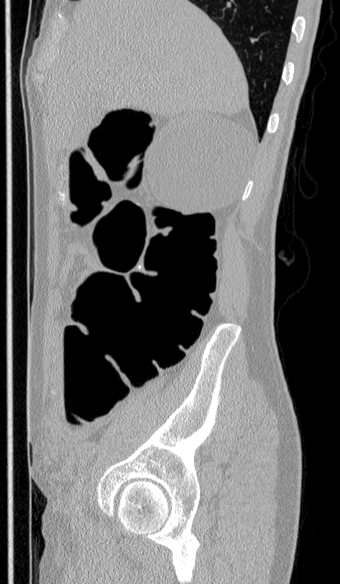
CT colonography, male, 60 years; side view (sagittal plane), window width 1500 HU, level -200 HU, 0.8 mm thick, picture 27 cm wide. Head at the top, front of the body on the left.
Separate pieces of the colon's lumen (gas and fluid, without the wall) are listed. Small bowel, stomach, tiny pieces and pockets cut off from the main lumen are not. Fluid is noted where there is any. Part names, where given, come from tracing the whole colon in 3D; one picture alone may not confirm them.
Positions are pixels; a box gives two corners and an outline is an SVG path.
Patient prone (lying on the front): fluid settles along the anterior wall.
The plane lies 8 cm right of the midline. 5 separate pieces of colon lumen.
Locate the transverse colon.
x1=58 y1=152 x2=110 y2=224, 3.4 cm wide, fluid fills about 25%, up to 14 mm deep, fluid at x1=58 y1=155 x2=75 y2=220; x1=93 y1=201 x2=145 y2=272, 3.9 cm wide.
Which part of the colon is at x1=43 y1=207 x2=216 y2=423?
Stretch from the ascending colon to the cecum, 5.1 cm wide, about 5% fluid, untagged (60 HU), up to 18 mm deep, fluid at x1=43 y1=327 x2=65 y2=415.
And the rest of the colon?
Hepatic flexure, outline M119 110L145 113L150 117L148 126L154 128L142 157L140 158L142 152L133 156L126 164L122 178L114 180L97 160L88 142L91 132L101 124L106 115Z, 3.8 cm wide.
Hepatic flexure running into the ascending colon, x1=127 y1=162 x2=142 y2=188, 0.7 cm wide.